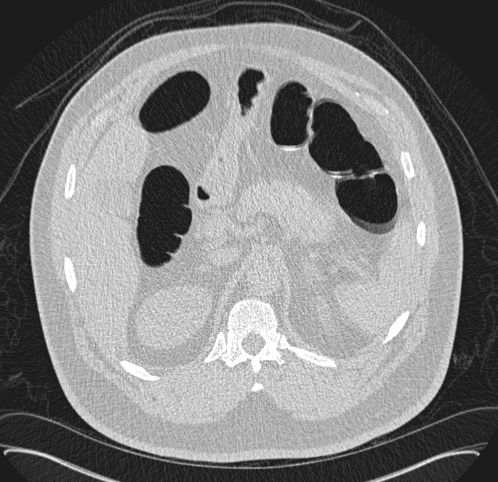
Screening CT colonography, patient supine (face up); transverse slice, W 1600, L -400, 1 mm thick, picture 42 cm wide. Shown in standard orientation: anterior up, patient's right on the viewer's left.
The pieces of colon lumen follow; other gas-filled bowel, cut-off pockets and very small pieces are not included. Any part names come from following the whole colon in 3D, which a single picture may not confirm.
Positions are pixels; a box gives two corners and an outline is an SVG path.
Level: about 15 cm above the top of the iliac crests. 5 separate pieces of colon lumen.
1. Right colic (hepatic) flexure running into the ascending colon, on the patient's right: x1=137 y1=166 x2=191 y2=265; 3.7 cm wide; gas only.
2. Transverse colon, on the patient's right: x1=140 y1=72 x2=209 y2=131; 3.6 cm wide; gas only.
3. Transverse colon, on the patient's left: x1=271 y1=83 x2=311 y2=144; 3.0 cm wide; gas-filled, no fluid.
4. Splenic flexure running into the transverse colon, on the patient's left: outline M325 102L338 104L344 109L362 139L374 148L382 167L368 169L365 174L356 176L351 168L324 170L317 163L309 151V145L316 135L312 127L313 114L315 107Z; 4.1 cm wide; filled with gas.
5. Splenic flexure, on the patient's left: x1=336 y1=174 x2=396 y2=223; 3.6 cm wide; no fluid.